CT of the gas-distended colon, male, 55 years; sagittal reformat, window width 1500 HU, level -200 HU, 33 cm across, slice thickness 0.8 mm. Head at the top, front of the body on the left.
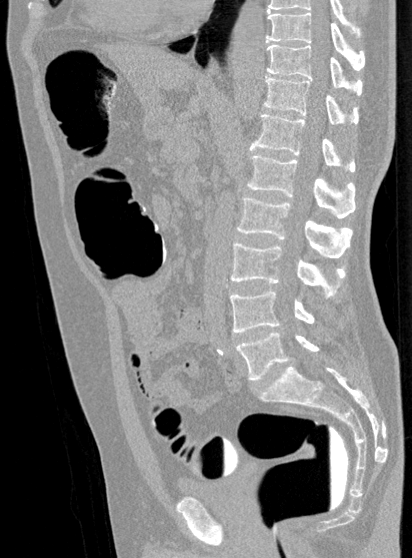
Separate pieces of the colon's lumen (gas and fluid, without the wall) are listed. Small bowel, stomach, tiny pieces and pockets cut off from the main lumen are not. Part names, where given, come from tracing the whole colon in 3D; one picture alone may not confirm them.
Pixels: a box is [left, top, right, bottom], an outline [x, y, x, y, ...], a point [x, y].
The fluid lies against the back wall of the bowel, so the patient is supine.
The plane lies in the midline. Colon lumen: 7 pieces.
Loop of colon at outline [71, 51, 92, 54, 104, 69, 114, 74, 112, 77, 111, 73, 96, 70, 102, 76, 96, 80, 103, 88, 100, 96, 95, 89, 94, 97, 100, 99, 96, 105, 98, 110, 107, 116, 103, 119, 107, 121, 107, 133, 106, 143, 92, 156, 84, 153, 93, 146, 77, 149, 68, 143, 68, 136, 60, 126, 63, 122, 51, 109, 46, 87, 48, 66]: 4.1 cm wide, gas only. Loop of colon at [75, 179, 166, 278]: 5.3 cm wide, under 5% fluid, tagged (380 HU), up to 6 mm deep, fluid at [159, 246, 166, 268]. Loop of colon at [97, 169, 124, 179]: 0.8 cm wide, filled with gas. Loop of colon at [155, 408, 179, 438]: 1.8 cm wide, filled with gas. Loop of colon at [172, 436, 184, 452]: 0.6 cm wide, gas only. Loop of colon at [201, 437, 237, 478]: 2.8 cm wide, about 40% fluid, tagged bright, near 830 HU, up to 14 mm deep, fluid at [221, 438, 237, 474]. Loop of colon at outline [253, 414, 307, 419, 316, 427, 334, 428, 348, 457, 347, 484, 335, 509, 285, 517, 274, 520, 271, 526, 266, 524, 259, 499, 266, 473, 277, 465, 314, 459, 317, 452, 307, 435, 294, 451, 284, 455, 253, 455, 238, 436, 242, 421]: 4.4 cm wide, about 15% fluid, tagged (920 HU), up to 18 mm deep, fluid at [326, 426, 348, 510].